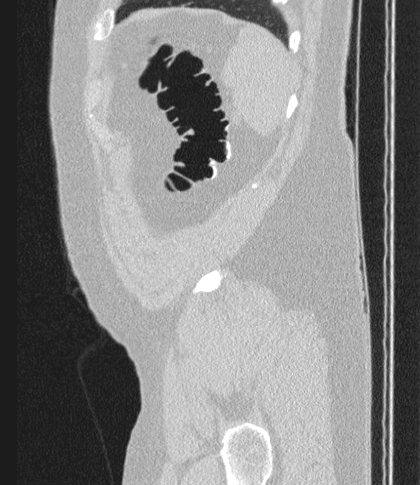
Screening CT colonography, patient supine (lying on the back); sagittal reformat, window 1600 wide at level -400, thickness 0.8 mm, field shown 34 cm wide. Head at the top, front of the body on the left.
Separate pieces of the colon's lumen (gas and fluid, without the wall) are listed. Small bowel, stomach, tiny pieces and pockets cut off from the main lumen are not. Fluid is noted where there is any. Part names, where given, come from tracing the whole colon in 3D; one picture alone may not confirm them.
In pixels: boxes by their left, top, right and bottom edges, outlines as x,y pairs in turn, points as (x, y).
The plane lies 13 cm left of the midline. Colon lumen: 2 pieces.
1. Descending colon near the left colic (splenic) flexure: outline (162,46,171,48,162,59,170,59,167,68,187,52,202,65,192,75,207,74,205,87,215,84,220,102,212,110,220,110,219,121,227,123,224,139,218,140,224,142,224,159,207,159,215,163,213,178,194,181,175,169,186,166,174,156,195,131,190,127,179,134,180,126,173,124,179,118,167,116,175,106,160,107,157,96,169,88,160,79,153,92,140,85); 3.2 cm wide; a little fluid, tagged bright, near 360 HU, up to 7 mm deep, fluid at (l=208, t=161, r=216, b=178).
2. Descending colon: (l=169, t=174, r=189, b=190); 0.9 cm wide.